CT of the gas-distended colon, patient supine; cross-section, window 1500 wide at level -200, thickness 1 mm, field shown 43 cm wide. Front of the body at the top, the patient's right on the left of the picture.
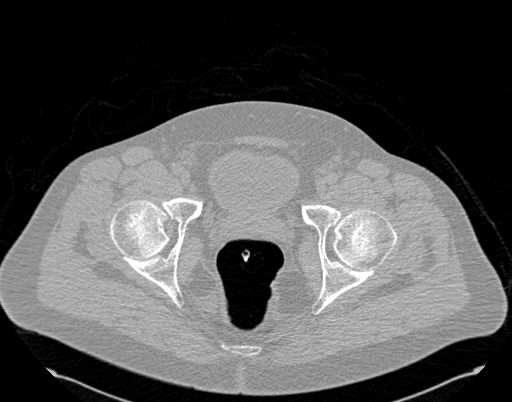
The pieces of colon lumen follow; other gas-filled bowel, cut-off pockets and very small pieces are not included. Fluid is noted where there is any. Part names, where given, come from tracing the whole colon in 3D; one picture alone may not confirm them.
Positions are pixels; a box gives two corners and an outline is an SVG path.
The slice lies about 15 cm below the top of the iliac crests. The open lumen of the colon shows in one place.
1. Rectum, near the midline: x1=217 y1=240 x2=283 y2=328; 4.5 cm wide.